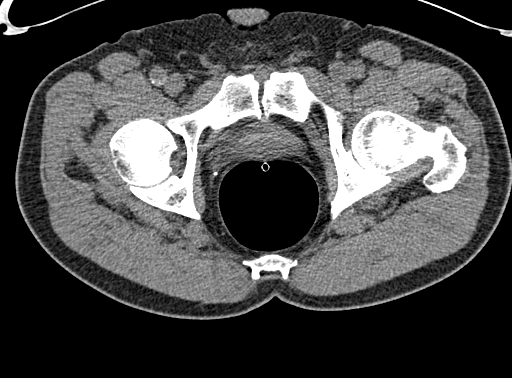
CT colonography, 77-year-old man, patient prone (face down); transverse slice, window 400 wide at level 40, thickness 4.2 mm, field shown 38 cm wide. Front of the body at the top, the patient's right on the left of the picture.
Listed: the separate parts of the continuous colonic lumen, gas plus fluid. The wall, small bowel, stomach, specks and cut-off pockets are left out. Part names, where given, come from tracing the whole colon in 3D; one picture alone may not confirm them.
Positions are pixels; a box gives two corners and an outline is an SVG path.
Height: about 15 cm below the top of the iliac crests. The open lumen of the colon shows in one place.
1. Rectum, near the midline: x1=220 y1=162 x2=317 y2=249; 5.7 cm wide; gas-filled, no fluid.